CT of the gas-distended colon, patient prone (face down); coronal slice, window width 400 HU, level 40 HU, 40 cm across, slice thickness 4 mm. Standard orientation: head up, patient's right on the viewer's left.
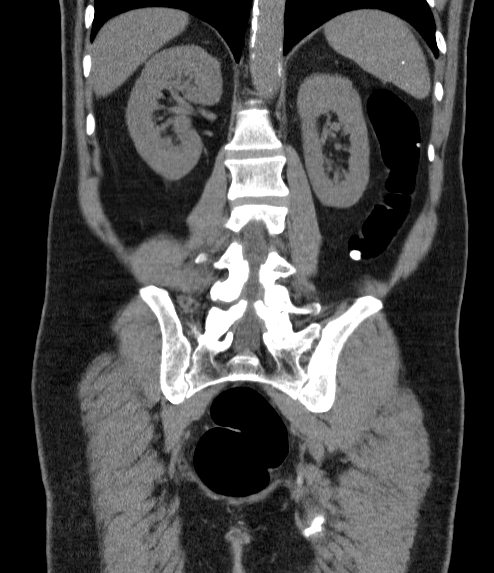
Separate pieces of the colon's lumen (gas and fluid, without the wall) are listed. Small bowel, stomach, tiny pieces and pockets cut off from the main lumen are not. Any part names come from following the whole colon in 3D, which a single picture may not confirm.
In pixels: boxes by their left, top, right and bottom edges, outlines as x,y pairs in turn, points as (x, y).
3 separate pieces of colon lumen.
| Part | Side | Place | Width | Content |
| --- | --- | --- | --- | --- |
| rectum near the sigmoid colon | near the midline | (l=195, t=389, r=286, b=493) | 4.8 cm | filled with gas |
| descending colon | on the patient's left | outline (391,196,404,198,405,206,398,224,386,242,377,251,370,253,359,248,351,248,350,241,352,238,355,237,361,243,367,240,364,227,377,208,383,208,387,212,397,211,388,202) | 2.1 cm | gas-filled; some tagged residue lies along the wall |
| descending colon running into the splenic flexure | on the patient's left | outline (379,93,387,93,396,98,415,121,417,140,413,145,417,153,407,191,394,191,388,185,394,169,384,158,382,143,369,108,371,99) | 3.2 cm | gas only |